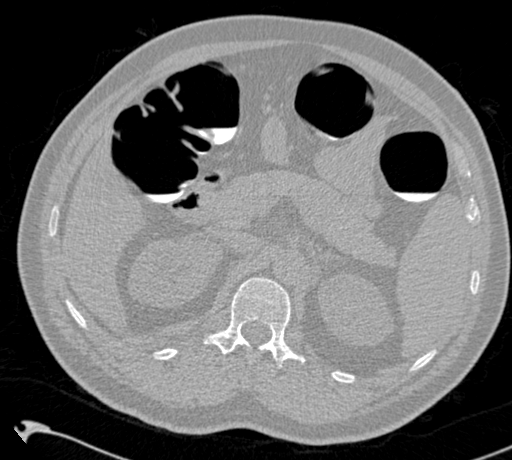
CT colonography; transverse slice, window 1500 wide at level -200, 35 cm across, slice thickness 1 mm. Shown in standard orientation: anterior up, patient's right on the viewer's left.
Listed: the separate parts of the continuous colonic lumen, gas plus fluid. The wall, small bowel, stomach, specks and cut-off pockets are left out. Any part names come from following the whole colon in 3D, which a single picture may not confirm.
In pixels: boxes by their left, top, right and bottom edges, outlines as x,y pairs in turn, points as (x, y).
Patient supine (face up): fluid settles along the posterior wall.
Level: about 12 cm above the top of the iliac crests. Colon lumen: 3 pieces.
| Part | Side | Place | Width | Content |
| --- | --- | --- | --- | --- |
| right colic (hepatic) flexure running into the ascending colon | on the patient's right | outline (198,65,212,67,235,80,236,129,228,140,214,143,199,133,198,127,182,124,183,131,206,141,209,148,199,150,182,137,180,142,196,155,189,157,197,168,195,176,185,179,185,185,181,187,180,182,176,186,182,192,177,198,156,201,117,167,113,137,120,141,121,132,114,124,124,110,133,106,139,107,144,118,149,115,147,109,154,113,156,108,144,99,156,89,161,89,182,112,184,107,176,97,179,82,176,80,170,90,166,81) | 4.3 cm | fluid fills about 5%, tagged bright, near 700 HU, up to 13 mm deep, fluid at (l=198, t=125, r=236, b=143) and (l=146, t=190, r=182, b=202) |
| transverse colon | on the patient's left | (l=295, t=64, r=372, b=136) | 4.0 cm | gas-filled, no fluid |
| descending colon | on the patient's left | (l=380, t=132, r=446, b=201) | 4.3 cm | fluid fills about 10%, tagged (650 HU), up to 7 mm deep, fluid at (l=395, t=191, r=435, b=201) |